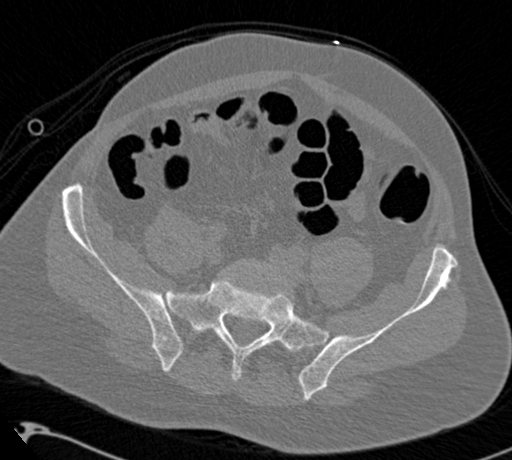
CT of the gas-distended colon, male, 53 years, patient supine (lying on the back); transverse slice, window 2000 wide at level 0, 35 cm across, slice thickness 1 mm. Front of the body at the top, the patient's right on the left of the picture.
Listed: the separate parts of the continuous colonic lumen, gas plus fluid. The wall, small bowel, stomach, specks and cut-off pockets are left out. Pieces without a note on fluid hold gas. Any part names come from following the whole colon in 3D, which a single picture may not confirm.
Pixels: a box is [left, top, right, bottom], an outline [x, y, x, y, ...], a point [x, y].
The slice lies about 4 cm below the iliac crests. The open lumen of the colon shows in 2 places.
1. Sigmoid colon, on the patient's right: [165, 156, 188, 187]; 1.5 cm wide.
2. Junction of the sigmoid and descending colon, on the patient's left: [380, 166, 428, 221]; 2.7 cm wide.
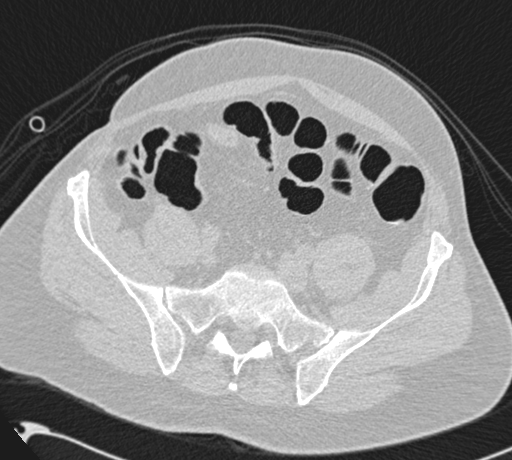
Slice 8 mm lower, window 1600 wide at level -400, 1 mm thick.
4 separate pieces of colon lumen.
1. Sigmoid colon, on the patient's right: [155, 134, 200, 209]; 2.5 cm wide.
2. Sigmoid colon, on the patient's left: [337, 134, 354, 150]; 0.9 cm wide.
3. Sigmoid colon near the descending colon, on the patient's left: outline [372, 145, 380, 147, 386, 152, 389, 157, 389, 162, 383, 167, 373, 181, 368, 178, 361, 169, 361, 162, 366, 152]; 1.5 cm wide.
4. Junction of the sigmoid and descending colon, on the patient's left: [373, 166, 423, 220]; 2.8 cm wide.
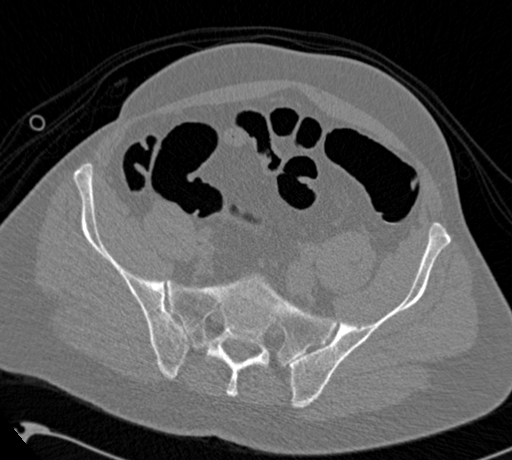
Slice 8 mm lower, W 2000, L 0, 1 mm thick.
The open lumen of the colon shows in 2 places.
1. Sigmoid colon, on the patient's right: outline [184, 123, 204, 124, 216, 135, 213, 150, 185, 175, 189, 183, 198, 178, 221, 196, 220, 208, 204, 216, 199, 216, 198, 208, 187, 212, 176, 201, 164, 197, 152, 184, 152, 172, 163, 140]; 2.9 cm wide.
2. Sigmoid colon near the descending colon, on the patient's left: outline [335, 129, 350, 129, 365, 136, 414, 170, 409, 187, 414, 191, 417, 185, 417, 193, 403, 217, 395, 221, 383, 218, 384, 213, 376, 210, 365, 186, 327, 155, 326, 137]; 3.1 cm wide.